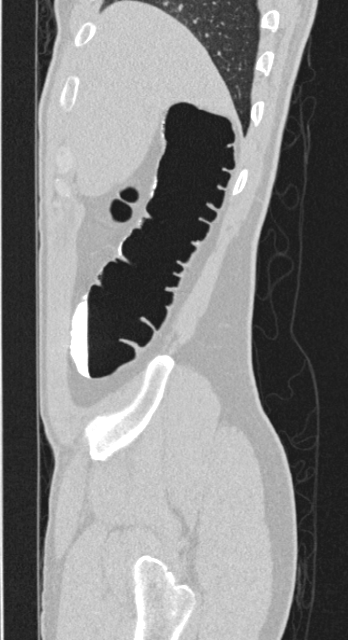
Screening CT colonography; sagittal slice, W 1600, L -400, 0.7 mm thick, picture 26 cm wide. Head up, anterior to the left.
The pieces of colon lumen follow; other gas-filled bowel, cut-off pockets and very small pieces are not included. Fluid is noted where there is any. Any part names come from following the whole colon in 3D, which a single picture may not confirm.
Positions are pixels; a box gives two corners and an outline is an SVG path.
Patient prone (face down): fluid settles along the front wall.
The plane lies 11 cm right of the midline. The open lumen of the colon shows in 3 places.
Stretch from the ascending colon to the cecum at outline M181 102L230 123L233 141L225 147H232L234 165L221 167L229 177L225 186L216 185L223 191L220 206L205 203L214 218H197L208 225L205 235L189 242L194 249L185 261H175L182 269L172 272L176 286L163 289L172 294L159 327L138 318L152 331L148 341L140 345L119 337L133 357L108 374L86 376L71 353L75 311L93 286H102L110 262L130 263L118 246L152 218L147 206L167 147L166 119Z: 4.5 cm wide, about 5% fluid, tagged bright, near 980 HU, up to 16 mm deep, fluid at x1=118 y1=246 x2=124 y2=257 and x1=70 y1=294 x2=90 y2=376. Transverse colon at x1=111 y1=199 x2=130 y2=221: 1.3 cm wide. Transverse colon at x1=120 y1=187 x2=137 y2=202: 0.9 cm wide.